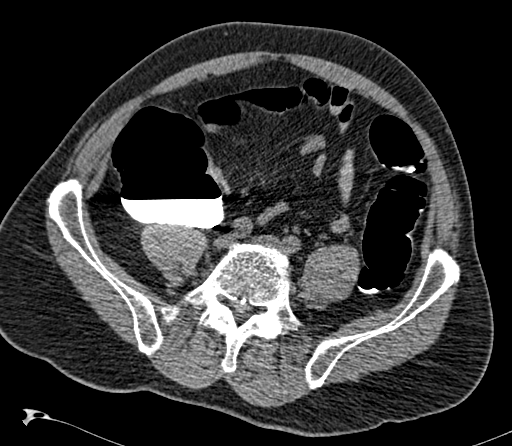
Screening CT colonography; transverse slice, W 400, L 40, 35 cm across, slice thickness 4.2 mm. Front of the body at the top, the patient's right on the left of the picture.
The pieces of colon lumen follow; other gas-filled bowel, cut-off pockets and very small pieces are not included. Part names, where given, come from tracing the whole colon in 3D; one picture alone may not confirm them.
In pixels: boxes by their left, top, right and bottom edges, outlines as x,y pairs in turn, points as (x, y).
Patient supine: fluid settles along the back wall.
The slice lies about 3 cm below the top of the iliac crests. Colon lumen: 4 pieces.
1. Cecum near the ascending colon, on the patient's right: (l=113, t=108, r=220, b=227); 5.5 cm wide; 25% of it is fluid, tagged bright, near 930 HU, up to 23 mm deep, fluid at (l=122, t=195, r=220, b=227).
2. Sigmoid colon, near the midline: (l=217, t=106, r=236, b=119); 0.8 cm wide; filled with gas.
3. Junction of the sigmoid and descending colon, on the patient's left: outline (402,177,415,180,424,188,423,194,415,194,423,203,416,208,417,215,411,228,402,233,409,241,408,258,403,269,396,273,400,279,394,285,363,287,361,273,364,269,371,272,363,248,365,232,371,227,368,223,370,211,382,190,401,191,388,183); 3.0 cm wide; gas, with bright residue at its wall.
4. Sigmoid colon, on the patient's left: (l=371, t=116, r=422, b=164); 2.5 cm wide; no fluid.
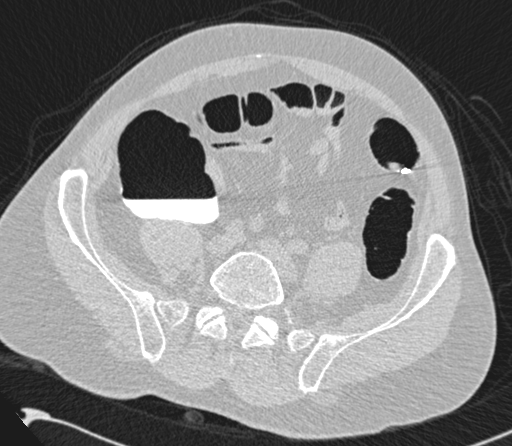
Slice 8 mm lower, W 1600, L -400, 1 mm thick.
Colon lumen: 5 pieces.
1. Cecum near the ascending colon, on the patient's right: (l=118, t=110, r=216, b=223); 5.7 cm wide; about 25% fluid, contrast-tagged, about 940 HU, up to 19 mm deep, fluid at (l=124, t=196, r=216, b=223).
2. Sigmoid colon, near the midline: (l=203, t=95, r=239, b=131); 2.2 cm wide; gas-filled, no fluid.
3. Sigmoid colon, near the midline: (l=242, t=93, r=271, b=125); 1.8 cm wide; filled with gas.
4. Junction of the sigmoid and descending colon, on the patient's left: (l=363, t=189, r=413, b=278); 2.9 cm wide; gas only.
5. Sigmoid colon, on the patient's left: (l=370, t=118, r=418, b=168); 2.6 cm wide; gas-filled; some tagged residue lies along the wall.
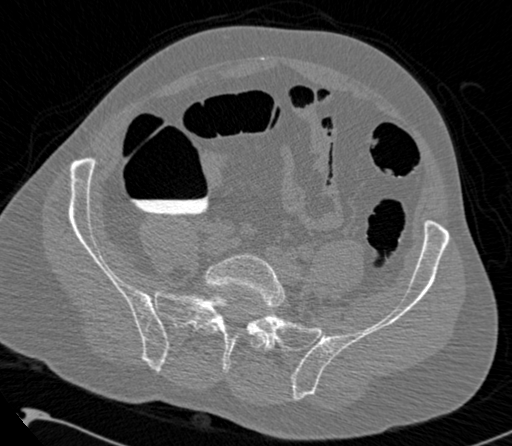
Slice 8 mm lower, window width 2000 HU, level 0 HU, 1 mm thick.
Colon lumen: 5 pieces.
1. Upper cecum or lowest ascending colon, on the patient's right: outline (142,114,152,115,161,119,162,122,131,152,124,155,124,141,129,126,133,120); 1.4 cm wide; gas-filled, no fluid.
2. Cecum near the ascending colon, on the patient's right: (l=124, t=126, r=207, b=214); 5.1 cm wide; fluid fills about 20%, tagged (960 HU), up to 14 mm deep, fluid at (l=131, t=195, r=207, b=214).
3. Sigmoid colon, near the midline: (l=184, t=91, r=273, b=137); 2.7 cm wide; no fluid.
4. Junction of the sigmoid and descending colon, on the patient's left: (l=367, t=200, r=404, b=256); 2.1 cm wide; no fluid.
5. Sigmoid colon, on the patient's left: (l=370, t=123, r=419, b=175); 2.6 cm wide; no fluid.